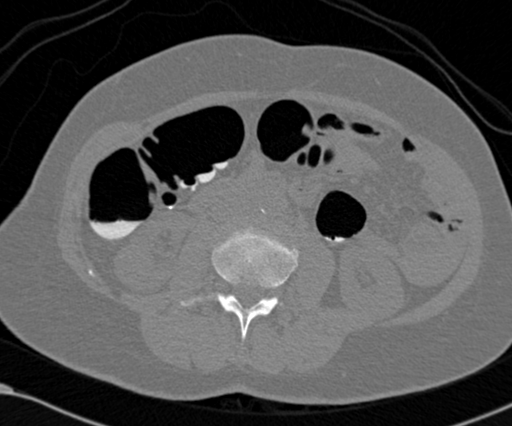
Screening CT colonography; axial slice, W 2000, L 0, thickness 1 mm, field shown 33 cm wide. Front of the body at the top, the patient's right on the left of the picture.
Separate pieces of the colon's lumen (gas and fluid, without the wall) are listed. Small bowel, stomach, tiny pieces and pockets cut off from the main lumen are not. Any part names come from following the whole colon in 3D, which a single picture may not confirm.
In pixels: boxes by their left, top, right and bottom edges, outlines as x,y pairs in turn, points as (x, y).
Position: supine (face up), as the fluid layers on the back side.
The slice lies about 4 cm above the top of the iliac crests. The open lumen of the colon shows in 6 places.
| Part | Side | Place | Width | Content |
| --- | --- | --- | --- | --- |
| right colic (hepatic) flexure | on the patient's right | (l=90, t=148, r=154, b=239) | 3.7 cm | fluid fills about 20%, tagged bright, near 590 HU, up to 14 mm deep, fluid at (l=91, t=218, r=142, b=239) |
| transverse colon running into the right colic (hepatic) flexure | on the patient's right | (l=139, t=106, r=243, b=188) | 4.2 cm | about 5% fluid, contrast-tagged, about 670 HU, fluid at (l=197, t=158, r=230, b=183) and (l=179, t=181, r=196, b=188) |
| right colic (hepatic) flexure | on the patient's right | (l=162, t=193, r=175, b=206) | 0.7 cm | gas-filled, no fluid |
| transverse colon | near the midline | (l=257, t=100, r=311, b=160) | 2.8 cm | gas only |
| transverse colon | on the patient's left | (l=309, t=146, r=319, b=165) | 0.7 cm | filled with gas |
| descending colon | on the patient's left | (l=316, t=191, r=365, b=238) | 2.8 cm | gas-filled; some tagged residue lies along the wall |